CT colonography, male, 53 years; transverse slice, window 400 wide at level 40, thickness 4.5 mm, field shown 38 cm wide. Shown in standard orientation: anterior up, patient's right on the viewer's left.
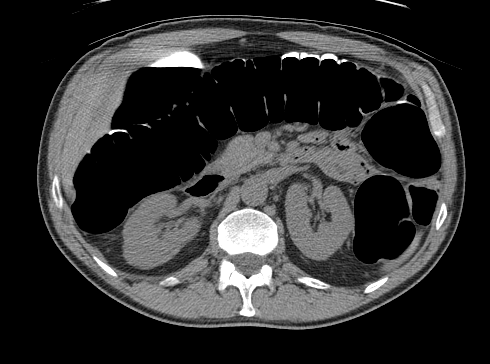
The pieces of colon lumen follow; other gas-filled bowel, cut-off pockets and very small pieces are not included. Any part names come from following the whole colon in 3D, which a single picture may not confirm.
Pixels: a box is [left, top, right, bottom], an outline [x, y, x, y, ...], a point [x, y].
The fluid lies against the anterior wall of the bowel, so the patient is prone (face down).
The slice lies about 10 cm above the top of the iliac crests. 5 separate pieces of colon lumen.
Colonic loop, across the midline, at outline [287, 53, 331, 54, 357, 72, 366, 71, 377, 87, 378, 106, 364, 111, 359, 104, 356, 124, 344, 116, 344, 125, 333, 129, 320, 122, 319, 98, 315, 123, 289, 121, 283, 91, 282, 118, 273, 121, 262, 93, 266, 123, 242, 129, 228, 103, 236, 129, 221, 138, 195, 111, 196, 124, 215, 142, 207, 158, 194, 149, 203, 162, 199, 170, 190, 165, 192, 173, 184, 179, 177, 171, 179, 182, 129, 204, 106, 230, 90, 230, 91, 219, 80, 211, 78, 223, 74, 181, 87, 156, 96, 170, 100, 167, 92, 152, 100, 140, 108, 136, 115, 146, 115, 133, 131, 141, 131, 128, 152, 130, 152, 122, 190, 105, 206, 75, 217, 85, 212, 71, 222, 64, 240, 60, 245, 69, 250, 61, 256, 71, 255, 59, 275, 57, 282, 72]: 4.5 cm wide, a little fluid, contrast-tagged, about 550 HU, fluid at [282, 53, 346, 65]. Colonic loop, on the patient's right, at outline [184, 53, 196, 58, 199, 66, 190, 79, 183, 100, 173, 101, 167, 111, 158, 116, 115, 127, 114, 120, 126, 101, 132, 78, 146, 66]: 3.5 cm wide, 15% of it is fluid, contrast-tagged, about 910 HU, up to 13 mm deep, fluid at [147, 53, 199, 69]. Colonic loop, on the patient's left, at [354, 176, 414, 262]: 3.7 cm wide, no fluid. Colonic loop, on the patient's left, at [362, 105, 439, 176]: 4.7 cm wide, gas only. Colonic loop, on the patient's left, at [383, 80, 401, 99]: 1.1 cm wide, gas-filled, no fluid.